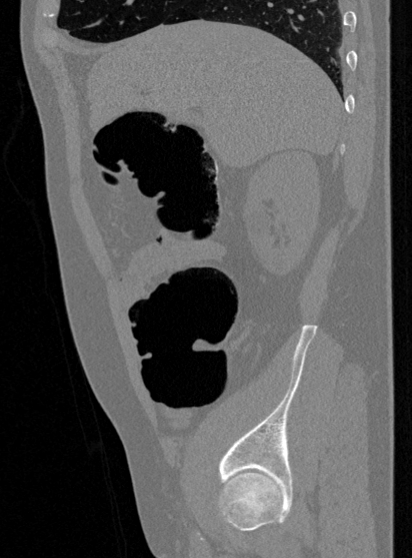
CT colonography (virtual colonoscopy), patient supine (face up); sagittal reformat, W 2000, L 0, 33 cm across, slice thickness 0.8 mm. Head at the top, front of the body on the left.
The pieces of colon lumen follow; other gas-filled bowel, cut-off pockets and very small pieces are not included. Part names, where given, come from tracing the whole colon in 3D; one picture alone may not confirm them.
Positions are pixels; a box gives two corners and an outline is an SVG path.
The plane lies 9 cm right of the midline. 3 separate pieces of colon lumen.
1. Colon: outline M135 112L162 116L160 126L166 132L176 133L177 126L182 125L201 138L200 154L211 159L201 163H205L202 166L209 179L214 175L209 184L215 186L217 205L215 220L210 216L202 220L213 224L204 237H195L193 229L177 231L164 226L157 213L164 206L158 202L166 192L145 195L139 180L133 177L135 173L122 158L115 163L118 171L95 159L93 152L99 151L94 140L99 131Z; 4.8 cm wide; filled with gas.
2. Colon: x1=104 y1=173 x2=116 y2=183; 0.5 cm wide; gas only.
3. Colon: x1=129 y1=268 x2=236 y2=407; 5.4 cm wide; no fluid.